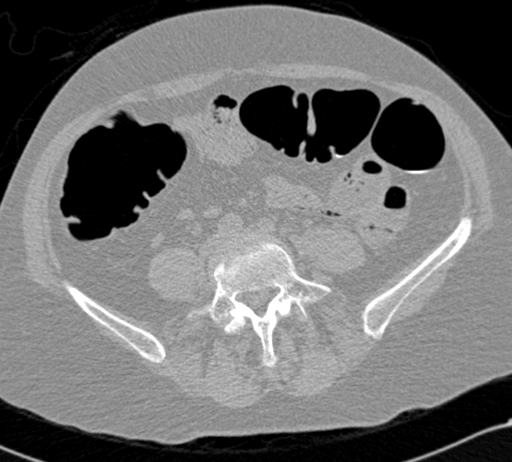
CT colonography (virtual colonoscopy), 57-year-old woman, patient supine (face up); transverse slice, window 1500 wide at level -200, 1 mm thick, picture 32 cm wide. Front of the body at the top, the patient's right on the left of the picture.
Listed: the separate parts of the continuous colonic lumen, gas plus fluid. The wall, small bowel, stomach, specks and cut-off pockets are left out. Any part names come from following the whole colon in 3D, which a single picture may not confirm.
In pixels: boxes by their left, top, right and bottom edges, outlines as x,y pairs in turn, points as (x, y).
Height: about 1 cm below the iliac crests. The open lumen of the colon shows in 3 places.
1. Cecum near the ascending colon, on the patient's right: outline (122,113,141,127,166,125,183,140,184,158,169,177,156,169,164,185,152,195,146,190,141,192,147,205,133,206,135,220,112,226,104,236,79,239,69,225,81,220,74,214,66,216,61,208,70,153,90,130,98,126,112,129,117,120,114,117); 5.0 cm wide; gas-filled, no fluid.
2. Transverse colon, on the patient's left: (l=240, t=86, r=379, b=161); 3.4 cm wide; filled with gas.
3. Junction of the sigmoid and descending colon, on the patient's left: (l=372, t=98, r=443, b=169); 3.9 cm wide; gas, with bright residue at its wall.